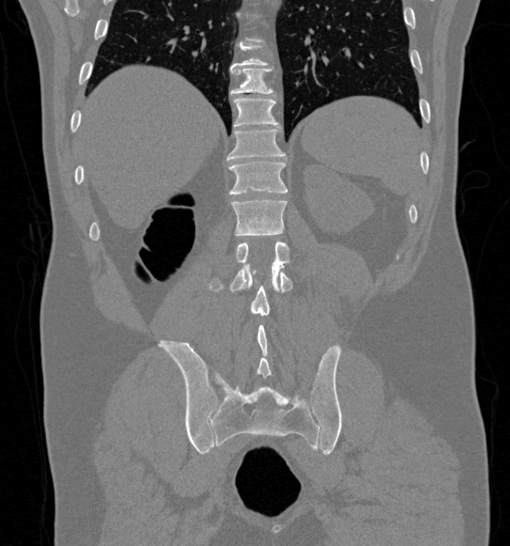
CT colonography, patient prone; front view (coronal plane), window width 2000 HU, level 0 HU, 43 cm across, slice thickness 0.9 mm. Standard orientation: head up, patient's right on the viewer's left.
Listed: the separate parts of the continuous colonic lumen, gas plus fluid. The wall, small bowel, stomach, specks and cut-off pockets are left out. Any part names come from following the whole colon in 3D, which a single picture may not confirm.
Boxes give (left top right bottom), outlines (x y x y ...) and points (x y), in pixels.
4 separate pieces of colon lumen.
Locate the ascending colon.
On the patient's right, (139 208 194 280), 3.9 cm wide, no fluid; on the patient's right, (170 195 193 206), 0.9 cm wide, gas only.
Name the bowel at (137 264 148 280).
Cecum-ascending junction, 0.6 cm wide, filled with gas.
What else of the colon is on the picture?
Rectum, near the midline, (236 447 300 515), 4.7 cm wide, filled with gas.